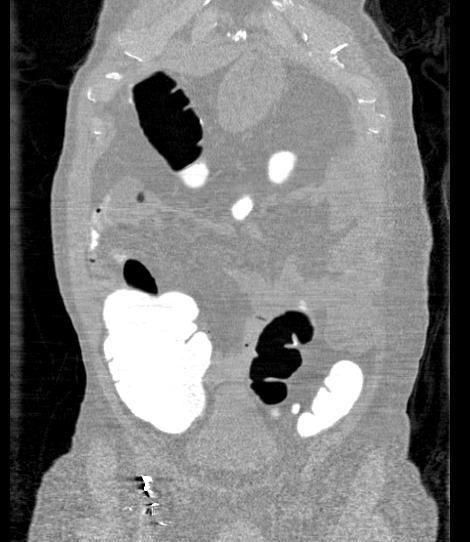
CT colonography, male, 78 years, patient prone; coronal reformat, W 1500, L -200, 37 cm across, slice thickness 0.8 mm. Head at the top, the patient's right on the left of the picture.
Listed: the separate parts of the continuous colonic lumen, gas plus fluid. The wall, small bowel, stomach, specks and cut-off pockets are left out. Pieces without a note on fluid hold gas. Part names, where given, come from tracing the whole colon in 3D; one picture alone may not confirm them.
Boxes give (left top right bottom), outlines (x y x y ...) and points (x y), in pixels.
Colon lumen: 6 pieces.
1. Colonic loop, on the patient's right: (103 289 210 432); 7.4 cm wide; fluid-filled, almost no gas, contrast-tagged, about 700 HU.
2. Colonic loop, on the patient's right: outline (159 72 174 82 171 88 182 92 188 100 185 106 198 119 201 136 195 144 200 152 188 164 207 165 203 185 185 184 178 173 184 167 174 169 141 125 134 88); 4.0 cm wide; fluid fills about 10%, tagged (610 HU), fluid at (179 164 207 185).
3. Colonic loop, near the midline: (232 197 252 219); 1.3 cm wide; fluid-filled, almost no gas, tagged bright, near 1060 HU.
4. Colonic loop, on the patient's left: outline (288 311 300 312 306 318 312 329 311 335 309 340 302 342 293 332 290 338 295 343 285 342 282 345 284 348 296 349 300 363 287 377 267 376 274 379 262 379 264 382 281 382 286 390 281 401 266 403 251 385 254 381 251 379 251 366 259 355 255 347 265 328); 2.5 cm wide; almost all gas.
5. Colonic loop, on the patient's left: (269 152 294 181); 1.7 cm wide; fluid-filled, almost no gas, tagged (820 HU).
6. Colonic loop, on the patient's left: outline (341 361 351 362 359 367 362 375 359 396 349 411 328 427 310 435 300 434 299 418 303 413 312 410 319 389 325 385 325 379 334 365); 2.9 cm wide; fluid-filled, almost no gas, tagged (710 HU).